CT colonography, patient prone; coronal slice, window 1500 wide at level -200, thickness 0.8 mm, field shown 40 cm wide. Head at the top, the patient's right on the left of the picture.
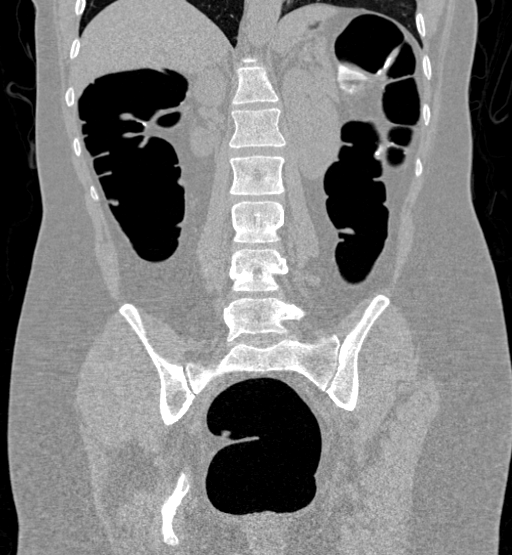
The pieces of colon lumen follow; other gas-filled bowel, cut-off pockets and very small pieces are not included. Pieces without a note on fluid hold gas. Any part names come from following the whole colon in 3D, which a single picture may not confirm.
In pixels: boxes by their left, top, right and bottom edges, outlines as x,y pairs in turn, points as (x, y).
9 separate pieces of colon lumen.
1. Right colic (hepatic) flexure running into the ascending colon, on the patient's right: outline (144,69,173,71,187,84,177,105,155,110,148,120,130,112,118,115,143,127,123,132,123,138,143,136,139,148,151,137,165,140,177,159,173,166,180,169,177,245,160,260,141,257,112,212,109,205,119,201,106,197,99,179,112,171,98,174,94,167,95,159,110,152,90,153,82,130,87,122,79,115,79,99,96,79); 5.1 cm wide.
2. Right colic (hepatic) flexure, on the patient's right: (l=157, t=113, r=179, b=126); 0.9 cm wide.
3. Rectum near the sigmoid colon, across the midline: (l=206, t=378, r=320, b=514); 5.8 cm wide.
4. Descending colon, on the patient's left: (l=324, t=122, r=387, b=282); 4.2 cm wide; gas, with bright residue at its wall.
5. Splenic flexure, on the patient's left: outline (364,14,389,20,403,37,374,73,355,62,339,59,335,51,337,38,354,18); 3.8 cm wide; gas, with bright residue at its wall.
6. Transverse colon near the splenic flexure, on the patient's left: (l=383, t=78, r=419, b=124); 2.8 cm wide.
7. Splenic flexure, on the patient's left: outline (404,43,410,46,414,57,414,69,412,74,402,75,394,78,387,74); 1.6 cm wide; gas, with bright residue at its wall.
8. Transverse colon, on the patient's left: (l=388, t=147, r=403, b=164); 1.1 cm wide.
9. Transverse colon, on the patient's left: (l=389, t=127, r=410, b=144); 1.3 cm wide.